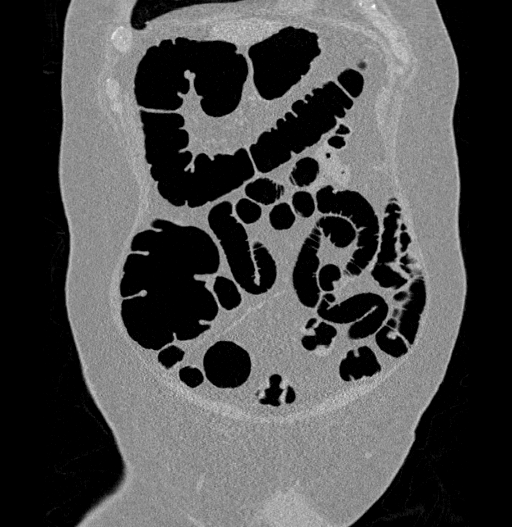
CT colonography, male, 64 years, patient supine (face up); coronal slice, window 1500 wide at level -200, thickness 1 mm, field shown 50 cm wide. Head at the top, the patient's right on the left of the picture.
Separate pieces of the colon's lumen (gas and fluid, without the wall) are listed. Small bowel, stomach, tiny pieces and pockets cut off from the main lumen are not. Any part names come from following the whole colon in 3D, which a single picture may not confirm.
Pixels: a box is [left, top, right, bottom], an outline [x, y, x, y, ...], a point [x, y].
The open lumen of the colon shows in 10 places.
1. Loop of colon, on the patient's right: [120, 220, 218, 349]; 5.7 cm wide; filled with gas.
2. Loop of colon, on the patient's right: [135, 38, 247, 116]; 4.8 cm wide; gas only.
3. Loop of colon, on the patient's right: outline [141, 111, 182, 117, 183, 124, 177, 128, 187, 133, 187, 143, 177, 151, 191, 155, 183, 168, 185, 172, 195, 171, 194, 162, 199, 154, 213, 161, 218, 154, 233, 156, 241, 148, 251, 162, 253, 174, 201, 205, 189, 206, 187, 199, 182, 205, 173, 204, 163, 197, 159, 181, 152, 176]; 3.6 cm wide; gas only.
4. Loop of colon, on the patient's right: [204, 341, 250, 387]; 4.2 cm wide; no fluid.
5. Loop of colon, on the patient's left: outline [329, 82, 352, 102, 349, 108, 342, 107, 343, 116, 335, 114, 335, 124, 321, 133, 316, 142, 298, 152, 291, 149, 287, 160, 267, 171, 258, 169, 250, 150, 252, 144, 257, 143, 264, 132, 270, 132, 272, 128, 277, 130, 277, 120, 285, 121, 286, 113, 296, 118, 298, 115, 292, 109, 293, 103, 301, 100, 307, 104, 306, 95, 311, 98, 314, 89, 322, 89]; 3.3 cm wide; no fluid.
6. Loop of colon, near the midline: outline [272, 375, 280, 376, 278, 387, 282, 389, 276, 399, 279, 403, 277, 406, 270, 403, 261, 402, 261, 399, 267, 397, 266, 389, 271, 386, 270, 378]; 1.3 cm wide; gas-filled, no fluid.
7. Loop of colon, on the patient's left: [286, 387, 294, 402]; 0.8 cm wide; gas only.
8. Loop of colon, on the patient's left: outline [322, 322, 326, 325, 330, 325, 335, 329, 335, 334, 330, 338, 330, 342, 327, 344, 322, 344, 320, 342, 317, 343, 315, 347, 311, 349, 306, 348, 302, 342, 303, 338, 305, 336, 315, 336, 316, 331, 314, 329, 317, 328]; 1.6 cm wide; gas-filled, no fluid.
9. Loop of colon, on the patient's left: [338, 70, 362, 97]; 2.0 cm wide; gas-filled, no fluid.
10. Loop of colon, on the patient's left: outline [363, 347, 369, 348, 373, 353, 379, 369, 377, 369, 371, 375, 362, 374, 359, 378, 355, 378, 351, 374, 348, 375, 348, 380, 342, 378, 340, 374, 341, 362, 346, 359, 347, 354, 350, 351, 352, 351, 354, 357, 359, 357, 360, 353, 358, 349]; 2.0 cm wide; gas only.